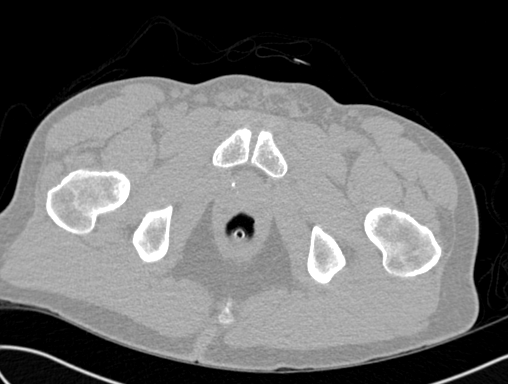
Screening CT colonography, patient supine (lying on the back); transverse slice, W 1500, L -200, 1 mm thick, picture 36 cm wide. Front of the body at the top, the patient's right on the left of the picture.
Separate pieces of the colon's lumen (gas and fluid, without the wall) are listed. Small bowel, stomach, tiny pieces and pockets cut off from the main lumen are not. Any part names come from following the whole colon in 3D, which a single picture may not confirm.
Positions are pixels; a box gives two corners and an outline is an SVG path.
The slice lies about 17 cm below the iliac crests. The open lumen of the colon shows in one place.
1. Rectum, near the midline: outline M238 215L246 216L252 219V231L250 233H248L242 226L238 225L230 229L229 231L227 229L228 224Z; 0.8 cm wide; gas only.